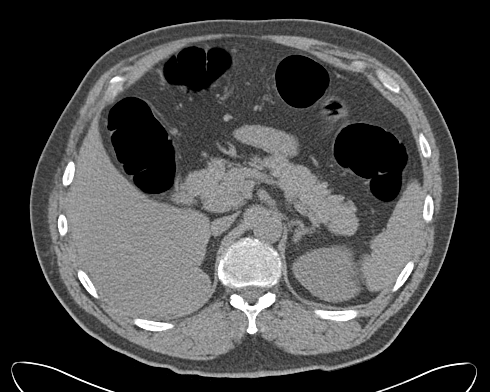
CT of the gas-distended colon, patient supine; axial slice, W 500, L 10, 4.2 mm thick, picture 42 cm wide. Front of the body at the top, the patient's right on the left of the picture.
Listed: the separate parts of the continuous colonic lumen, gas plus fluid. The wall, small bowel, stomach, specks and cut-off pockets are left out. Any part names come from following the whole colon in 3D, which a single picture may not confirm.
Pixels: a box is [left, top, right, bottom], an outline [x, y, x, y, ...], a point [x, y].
The slice lies about 15 cm above the iliac crests. The open lumen of the colon shows in 4 places.
1. Right colic (hepatic) flexure, on the patient's right: [109, 98, 173, 191]; 4.2 cm wide; filled with gas.
2. Transverse colon, on the patient's right: [166, 48, 226, 85]; 2.2 cm wide; gas only.
3. Transverse colon, on the patient's left: [276, 56, 327, 106]; 4.0 cm wide; no fluid.
4. Descending colon near the splenic flexure, on the patient's left: outline [352, 125, 379, 128, 390, 134, 403, 148, 405, 159, 398, 172, 398, 189, 390, 198, 379, 197, 371, 184, 375, 178, 391, 174, 391, 169, 381, 171, 378, 168, 374, 174, 366, 177, 351, 168, 352, 162, 344, 165, 337, 159, 336, 140, 343, 130]; 3.8 cm wide; gas only.
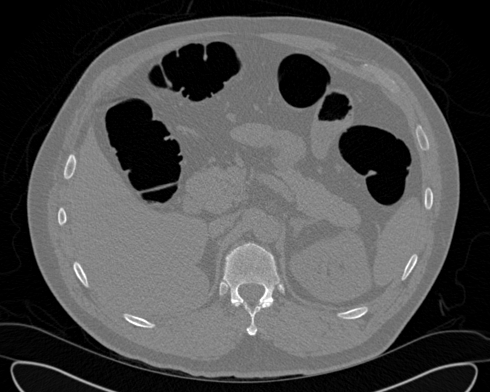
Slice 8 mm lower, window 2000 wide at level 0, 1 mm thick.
Colon lumen: 6 pieces.
1. Right colic (hepatic) flexure, on the patient's right: [106, 99, 181, 190]; 4.1 cm wide; filled with gas.
2. Right colic (hepatic) flexure running into the ascending colon, on the patient's right: outline [172, 186, 176, 186, 175, 190, 170, 197, 162, 202, 158, 200, 146, 199, 142, 195, 143, 193, 154, 192]; 1.0 cm wide; gas-filled, no fluid.
3. Transverse colon, on the patient's right: [150, 66, 166, 86]; 1.1 cm wide; no fluid.
4. Transverse colon, on the patient's right: [162, 42, 239, 100]; 3.0 cm wide; gas-filled, no fluid.
5. Transverse colon, on the patient's left: [278, 54, 329, 107]; 3.9 cm wide; gas-filled, no fluid.
6. Descending colon near the splenic flexure, on the patient's left: outline [355, 126, 373, 127, 390, 133, 408, 150, 410, 162, 405, 167, 407, 173, 403, 191, 392, 203, 379, 202, 369, 191, 366, 179, 376, 175, 375, 170, 369, 169, 362, 174, 342, 155, 340, 138]; 3.8 cm wide; gas-filled, no fluid.
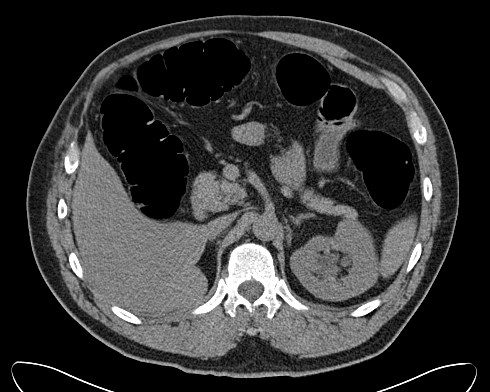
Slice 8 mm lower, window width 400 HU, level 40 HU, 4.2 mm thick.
The open lumen of the colon shows in 4 places.
1. Right colic (hepatic) flexure running into the ascending colon, on the patient's right: outline [114, 95, 132, 97, 147, 108, 151, 118, 143, 125, 159, 122, 166, 131, 157, 139, 159, 143, 173, 136, 181, 144, 181, 150, 174, 154, 179, 155, 177, 160, 184, 158, 186, 173, 181, 176, 184, 182, 176, 206, 168, 214, 155, 216, 145, 212, 154, 204, 134, 199, 132, 189, 144, 184, 127, 178, 122, 167, 124, 161, 119, 160, 127, 149, 121, 148, 114, 154, 105, 141, 103, 120, 108, 112, 101, 109, 106, 99]; 3.8 cm wide; filled with gas.
2. Transverse colon, on the patient's right: outline [217, 39, 231, 43, 236, 61, 239, 62, 242, 55, 248, 67, 228, 89, 221, 83, 222, 92, 216, 98, 212, 99, 210, 94, 208, 101, 194, 104, 187, 100, 185, 86, 181, 87, 182, 98, 173, 99, 164, 93, 153, 93, 141, 83, 139, 70, 154, 57, 160, 57, 167, 73, 167, 51, 175, 48, 178, 52, 184, 45, 200, 42, 200, 51, 204, 54, 206, 42]; 3.5 cm wide; gas only.
3. Transverse colon, on the patient's left: [277, 55, 326, 99]; 3.3 cm wide; gas-filled, no fluid.
4. Descending colon near the splenic flexure, on the patient's left: [352, 133, 412, 207]; 3.7 cm wide; no fluid.